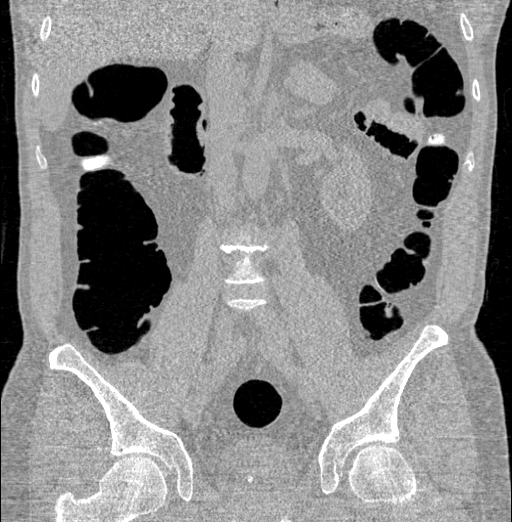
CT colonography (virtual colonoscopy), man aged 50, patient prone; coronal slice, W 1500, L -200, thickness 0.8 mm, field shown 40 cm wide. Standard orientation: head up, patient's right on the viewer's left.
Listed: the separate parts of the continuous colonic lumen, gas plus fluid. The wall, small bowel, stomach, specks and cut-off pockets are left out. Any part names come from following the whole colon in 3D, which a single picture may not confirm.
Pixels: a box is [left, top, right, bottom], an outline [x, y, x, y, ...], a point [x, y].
13 separate pieces of colon lumen.
| Part | Side | Place | Width | Content |
| --- | --- | --- | --- | --- |
| right colic (hepatic) flexure | on the patient's right | [72, 64, 166, 121] | 4.3 cm | gas-filled, no fluid |
| ascending colon near the right colic (hepatic) flexure | on the patient's right | [73, 132, 107, 156] | 1.8 cm | filled with gas |
| ascending colon near the cecum | on the patient's right | [73, 170, 171, 352] | 5.7 cm | gas-filled, no fluid |
| ascending colon | on the patient's right | [82, 157, 108, 169] | 1.0 cm | filled with fluid, tagged bright, near 870 HU |
| upper rectum or lowest sigmoid colon | near the midline | [234, 380, 281, 427] | 3.5 cm | filled with gas |
| junction of the sigmoid and descending colon | on the patient's left | [360, 286, 380, 302] | 1.1 cm | gas only |
| junction of the sigmoid and descending colon | on the patient's left | outline [381, 303, 385, 303, 382, 309, 384, 317, 393, 317, 393, 309, 396, 309, 397, 315, 402, 320, 398, 328, 390, 330, 378, 339, 374, 339, 371, 337, 372, 334, 363, 326, 360, 309, 361, 307, 374, 306] | 1.8 cm | gas-filled, no fluid |
| splenic flexure | on the patient's left | outline [392, 18, 398, 19, 400, 26, 403, 21, 413, 21, 427, 31, 424, 39, 432, 36, 440, 45, 414, 66, 403, 53, 397, 51, 394, 53, 397, 60, 393, 62, 385, 59, 374, 41, 374, 31, 381, 21] | 2.4 cm | no fluid |
| descending colon near the sigmoid colon | on the patient's left | outline [416, 232, 427, 235, 429, 240, 427, 254, 420, 259, 424, 269, 423, 274, 414, 285, 410, 281, 407, 288, 388, 292, 380, 285, 377, 273, 391, 261, 392, 255, 398, 249, 402, 249, 407, 255, 420, 255, 404, 243, 410, 234] | 2.3 cm | gas only |
| transverse colon | on the patient's left | [405, 98, 414, 112] | 0.6 cm | gas only |
| splenic flexure | on the patient's left | [412, 48, 464, 116] | 3.3 cm | gas-filled, no fluid |
| descending colon | on the patient's left | [413, 146, 457, 205] | 2.9 cm | gas, with bright residue at its wall |
| descending colon | on the patient's left | [417, 210, 432, 218] | 0.6 cm | gas only |